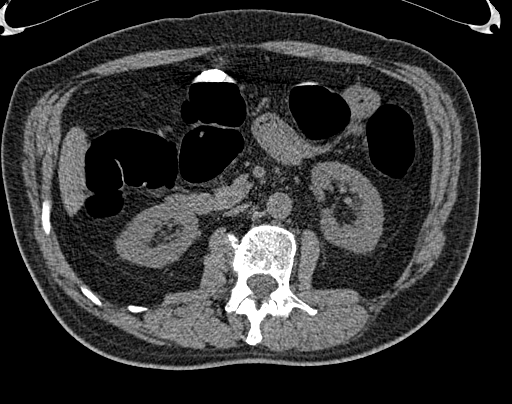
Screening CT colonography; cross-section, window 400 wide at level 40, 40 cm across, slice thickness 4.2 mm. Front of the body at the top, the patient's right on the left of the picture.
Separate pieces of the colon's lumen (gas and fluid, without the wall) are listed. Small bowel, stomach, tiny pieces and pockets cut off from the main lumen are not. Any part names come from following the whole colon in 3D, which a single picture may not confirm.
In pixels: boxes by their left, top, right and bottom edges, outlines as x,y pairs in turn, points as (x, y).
Position: prone (lying on the front), as the fluid layers on the front side.
Height: about 7 cm above the top of the iliac crests. Colon lumen: 7 pieces.
1. Transverse colon running into the right colic (hepatic) flexure, on the patient's right: (l=87, t=130, r=172, b=189); 3.5 cm wide; gas-filled, no fluid.
2. Right colic (hepatic) flexure, on the patient's right: (l=88, t=194, r=120, b=215); 1.6 cm wide; gas only.
3. Transverse colon, on the patient's right: (l=181, t=128, r=242, b=181); 3.2 cm wide; filled with gas.
4. Transverse colon, on the patient's right: (l=183, t=104, r=194, b=120); 0.6 cm wide; filled with gas.
5. Transverse colon, on the patient's right: (l=191, t=69, r=244, b=124); 3.4 cm wide; fluid fills about 20%, tagged bright, near 860 HU, up to 12 mm deep, fluid at (l=194, t=69, r=233, b=84).
6. Transverse colon, on the patient's left: (l=290, t=87, r=348, b=136); 3.1 cm wide; filled with gas.
7. Descending colon, on the patient's left: (l=368, t=106, r=413, b=174); 3.4 cm wide; filled with gas.
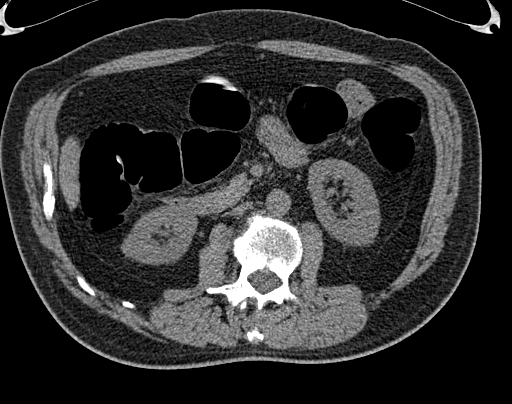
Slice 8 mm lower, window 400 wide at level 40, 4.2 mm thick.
Colon lumen: 7 pieces.
1. Transverse colon running into the right colic (hepatic) flexure, on the patient's right: (l=82, t=125, r=180, b=215); 3.3 cm wide; gas only.
2. Right colic (hepatic) flexure, on the patient's right: (l=94, t=217, r=119, b=227); 0.7 cm wide; no fluid.
3. Transverse colon, on the patient's right: (l=182, t=130, r=239, b=182); 3.3 cm wide; gas only.
4. Transverse colon, on the patient's right: (l=191, t=77, r=248, b=128); 3.5 cm wide; fluid fills about 10%, tagged bright, near 220 HU, fluid at (l=202, t=77, r=236, b=92).
5. Transverse colon, on the patient's left: outline (318,89,332,92,343,104,346,115,339,127,325,132,322,139,310,142,299,137,289,113,291,106,294,106,297,116,300,118,306,111,314,92); 2.9 cm wide; gas-filled, no fluid.
6. Transverse colon, on the patient's left: (l=297, t=88, r=312, b=97); 0.7 cm wide; no fluid.
7. Descending colon, on the patient's left: (l=363, t=100, r=417, b=167); 3.0 cm wide; filled with gas.
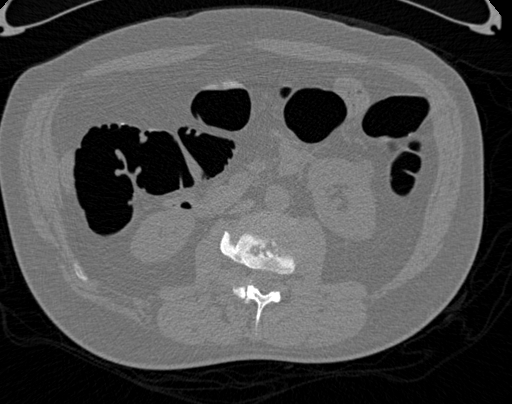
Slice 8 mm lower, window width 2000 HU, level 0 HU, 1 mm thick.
Colon lumen: 6 pieces.
1. Transverse colon running into the right colic (hepatic) flexure, on the patient's right: outline (112,124,118,129,125,125,138,129,140,144,148,139,146,131,166,132,177,144,192,184,184,186,179,174,178,188,150,193,137,183,141,166,130,171,125,155,115,148,113,152,123,167,115,168,113,173,117,177,125,175,131,183,131,197,126,202,131,206,131,215,118,230,102,234,89,225,78,198,74,169,76,151,82,147,84,136,93,127,100,129,106,125,109,129); 3.7 cm wide; no fluid.
2. Transverse colon, on the patient's right: outline (185,127,184,133,186,135,189,135,193,129,195,137,207,134,232,141,234,146,230,148,231,156,226,158,227,163,223,164,222,170,207,178,209,176,180,138,178,131,180,128); 2.6 cm wide; gas only.
3. Transverse colon, on the patient's right: (l=191, t=82, r=250, b=130); 3.5 cm wide; about 10% fluid, contrast-tagged, about 200 HU, up to 7 mm deep, fluid at (l=204, t=82, r=243, b=90).
4. Transverse colon, on the patient's left: (l=284, t=89, r=345, b=142); 3.9 cm wide; gas-filled, no fluid.
5. Descending colon, on the patient's left: (l=362, t=94, r=428, b=137); 3.1 cm wide; no fluid.
6. Descending colon, on the patient's left: (l=391, t=152, r=420, b=194); 1.5 cm wide; no fluid.